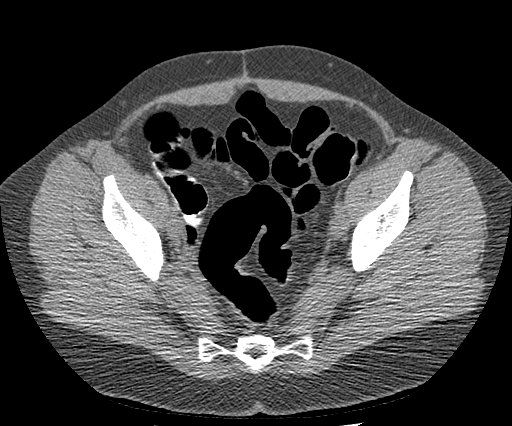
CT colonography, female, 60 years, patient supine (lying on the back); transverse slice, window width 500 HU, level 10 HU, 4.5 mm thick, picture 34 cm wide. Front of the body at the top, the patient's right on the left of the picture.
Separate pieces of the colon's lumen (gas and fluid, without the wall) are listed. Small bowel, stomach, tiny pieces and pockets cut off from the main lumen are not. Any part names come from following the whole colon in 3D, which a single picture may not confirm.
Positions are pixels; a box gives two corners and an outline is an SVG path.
The slice lies about 9 cm below the iliac crests. The open lumen of the colon shows in 3 places.
Cecum, on the patient's right, at x1=150 y1=119 x2=174 y2=136: 1.1 cm wide, gas only. Sigmoid colon near the rectum, near the midline, at outline M256 186L270 188L287 206L288 236L278 249L288 251L289 255L287 265L277 267L284 269L282 277L267 269L260 245L269 228L262 222L245 253L232 264L240 277L258 280L272 303V311L255 320L209 280L200 260L217 212L228 202L249 195Z: 3.0 cm wide, gas-filled; some tagged residue lies along the wall. Sigmoid colon, on the patient's left, at x1=315 y1=134 x2=352 y2=182: 2.2 cm wide, gas-filled, no fluid.